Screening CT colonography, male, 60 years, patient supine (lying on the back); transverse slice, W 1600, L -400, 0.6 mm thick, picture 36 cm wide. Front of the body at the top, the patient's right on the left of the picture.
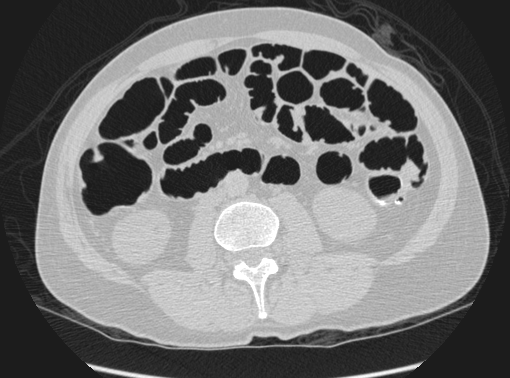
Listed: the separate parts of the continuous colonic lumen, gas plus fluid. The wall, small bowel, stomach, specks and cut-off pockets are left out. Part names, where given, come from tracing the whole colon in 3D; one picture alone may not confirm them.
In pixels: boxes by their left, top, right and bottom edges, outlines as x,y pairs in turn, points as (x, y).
Level: about 5 cm above the iliac crests. 5 separate pieces of colon lumen.
1. Ascending colon, on the patient's right: (l=80, t=143, r=151, b=214); 3.5 cm wide; filled with gas.
2. Transverse colon, on the patient's right: outline (145,78,155,80,163,96,162,109,140,130,115,138,102,136,99,127,111,107,121,100,136,82); 2.6 cm wide; no fluid.
3. Transverse colon, on the patient's right: (l=144, t=132, r=156, b=148); 0.8 cm wide; no fluid.
4. Transverse colon, on the patient's right: (l=161, t=78, r=172, b=96); 0.6 cm wide; filled with gas.
5. Descending colon, on the patient's left: (l=369, t=176, r=399, b=205); 1.6 cm wide; fluid fills about 25%, near 110 HU, up to 9 mm deep, fluid at (l=374, t=193, r=394, b=205).